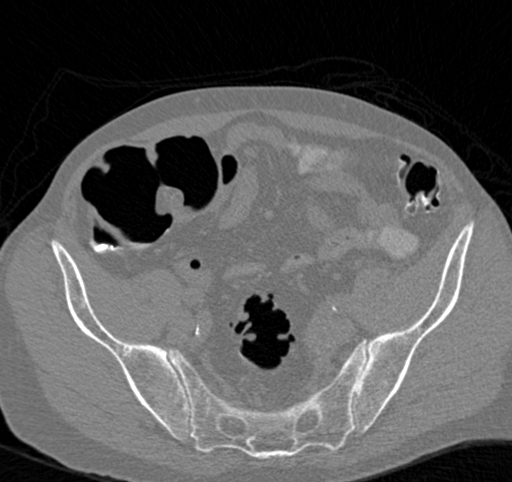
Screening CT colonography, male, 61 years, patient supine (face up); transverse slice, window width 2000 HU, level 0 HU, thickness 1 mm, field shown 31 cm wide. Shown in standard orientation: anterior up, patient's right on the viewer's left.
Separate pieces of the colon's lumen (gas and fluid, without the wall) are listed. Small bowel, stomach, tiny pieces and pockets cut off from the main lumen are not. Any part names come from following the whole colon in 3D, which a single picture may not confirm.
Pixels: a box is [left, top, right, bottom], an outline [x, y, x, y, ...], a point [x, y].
Height: about 8 cm below the top of the iliac crests. 4 separate pieces of colon lumen.
Cecum, on the patient's right, at outline [178, 136, 204, 141, 216, 167, 216, 187, 210, 199, 196, 208, 184, 204, 180, 188, 160, 181, 153, 209, 158, 216, 169, 214, 171, 221, 148, 245, 134, 246, 135, 240, 106, 220, 84, 197, 83, 179, 92, 168, 106, 174, 111, 164, 105, 154, 122, 146, 144, 149, 145, 158, 155, 168, 159, 157, 156, 145]: 3.6 cm wide, a little fluid, contrast-tagged, about 310 HU, up to 4 mm deep, fluid at [132, 242, 148, 247]. Cecum, on the patient's right, at [93, 228, 115, 251]: 1.1 cm wide, fluid fills about 50%, tagged bright, near 1100 HU, up to 7 mm deep, fluid at [93, 241, 115, 251]. Sigmoid colon, near the midline, at outline [253, 296, 257, 296, 261, 304, 270, 300, 271, 310, 281, 311, 288, 321, 287, 331, 279, 332, 276, 338, 282, 341, 288, 340, 290, 335, 293, 337, 293, 340, 288, 342, 286, 353, 280, 355, 279, 362, 272, 367, 262, 367, 242, 352, 243, 340, 253, 342, 257, 337, 255, 332, 247, 331, 252, 326, 252, 322, 248, 320, 250, 314, 245, 310, 245, 305]: 1.9 cm wide, filled with gas. Sigmoid colon, on the patient's left, at [406, 163, 435, 195]: 1.4 cm wide, no fluid.